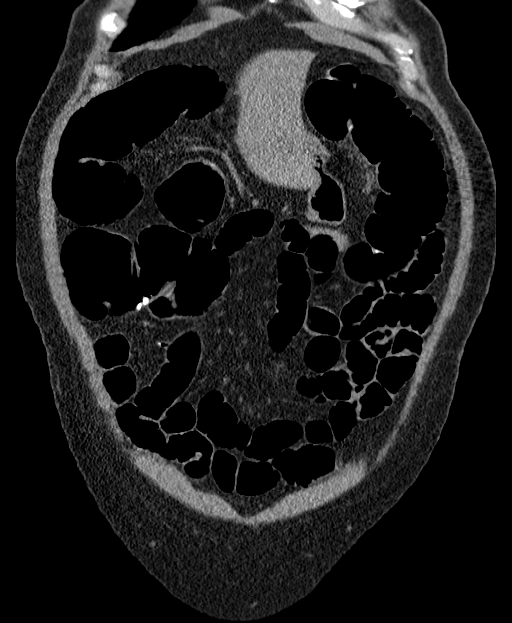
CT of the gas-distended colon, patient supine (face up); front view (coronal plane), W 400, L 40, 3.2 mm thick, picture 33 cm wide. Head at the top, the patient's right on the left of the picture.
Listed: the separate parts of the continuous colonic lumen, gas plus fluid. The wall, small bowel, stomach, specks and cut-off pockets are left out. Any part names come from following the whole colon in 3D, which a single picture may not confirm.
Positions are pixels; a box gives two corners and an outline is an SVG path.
The open lumen of the colon shows in 7 places.
Loop of colon, on the patient's right, at outline M174 67L190 72L195 68L209 70L216 78V87L221 89L214 104L198 115H191V107L184 106L153 137L140 143L128 141L129 150L120 156L75 157V165L95 163L100 169L107 164L116 165L124 173L121 187L124 189L132 178L139 196L123 214L110 220L82 224L73 219V214L64 215L54 195V180L62 139L72 118L97 97L144 74Z: 3.8 cm wide, no fluid. Loop of colon, on the patient's right, at x1=62 y1=229 x2=140 y2=319: 4.1 cm wide, no fluid. Loop of colon, on the patient's right, at outline M153 227L174 229L189 237L185 260L192 256L194 243L199 239L209 243L210 254L215 252L226 258L225 283L204 306L183 311L186 307L178 299V277L165 279L156 291L149 290L145 294L143 266L137 250L142 252L141 234Z: 2.8 cm wide, no fluid. Loop of colon, on the patient's right, at outline M186 165H193L203 173L220 180L223 189L218 210L212 219L207 215L186 218L196 227L193 230L166 216L156 199L161 186L168 184Z: 3.0 cm wide, filled with gas. Loop of colon, on the patient's left, at outline M307 447L330 450L332 465L331 468L321 473L311 475L306 483L303 484L295 478L292 480L288 479L282 466L276 463V460L285 452L296 454L301 449Z: 1.8 cm wide, gas-filled, no fluid. Loop of colon, on the patient's left, at outline M364 78L388 86L393 93L391 99L400 102L403 111H409L408 119L414 117L427 128V141L434 144L441 157V167L436 169L443 171L446 191L441 215L429 230L418 234L408 257L395 268L360 278L347 268L346 260L352 249L363 244L372 254L373 250L387 254L367 236L370 218L384 217L376 210L379 195H393L380 182L383 159L372 162L358 145L352 111L343 123L342 135L332 138L314 124L306 101L309 90L318 81L350 88L355 94Z: 3.6 cm wide, a trace of fluid. Loop of colon, on the patient's left, at x1=333 y1=67 x2=356 y2=77: 0.6 cm wide, gas-filled, no fluid.